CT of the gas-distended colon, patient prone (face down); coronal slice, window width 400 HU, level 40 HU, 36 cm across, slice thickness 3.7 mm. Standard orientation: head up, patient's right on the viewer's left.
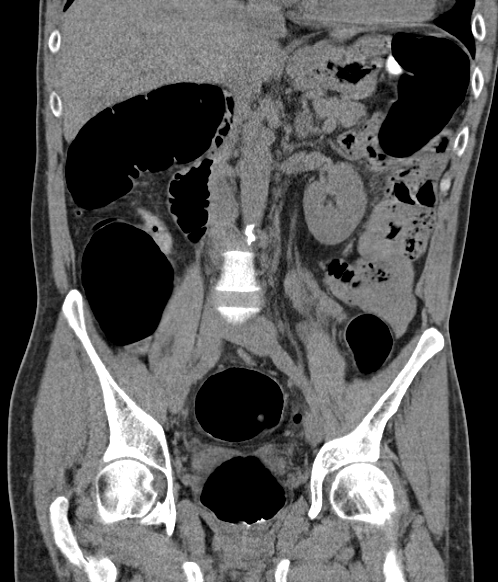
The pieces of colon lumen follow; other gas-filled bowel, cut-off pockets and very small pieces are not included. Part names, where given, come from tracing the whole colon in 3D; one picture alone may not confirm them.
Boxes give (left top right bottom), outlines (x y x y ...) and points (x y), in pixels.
6 separate pieces of colon lumen.
1. Hepatic flexure running into the ascending colon, on the patient's right: outline (178 84 196 85 201 106 202 87 215 88 221 94 221 114 208 145 189 160 172 155 163 168 141 169 133 162 131 167 137 174 125 175 130 186 124 193 98 205 79 203 69 188 67 163 70 147 81 130 108 109 114 116 115 106 139 96 148 103 150 93); 4.7 cm wide; gas only.
2. Cecum, on the patient's right: (83 225 171 343); 6.2 cm wide; gas-filled, no fluid.
3. Upper rectum or lowest sigmoid colon, near the midline: (197 369 281 440); 4.4 cm wide; no fluid.
4. Rectum, near the midline: (202 459 283 523); 4.1 cm wide; no fluid.
5. Sigmoid-descending junction, on the patient's left: (347 316 390 368); 2.8 cm wide; gas-filled, no fluid.
6. Splenic flexure running into the transverse colon, on the patient's left: outline (402 34 415 41 445 39 465 55 468 70 461 100 447 120 419 146 407 154 396 155 383 145 382 129 400 98 403 82 418 78 393 51 394 38); 3.9 cm wide; gas, with bright residue at its wall.